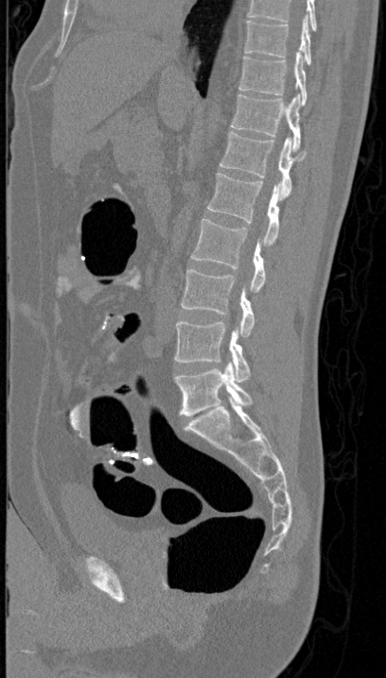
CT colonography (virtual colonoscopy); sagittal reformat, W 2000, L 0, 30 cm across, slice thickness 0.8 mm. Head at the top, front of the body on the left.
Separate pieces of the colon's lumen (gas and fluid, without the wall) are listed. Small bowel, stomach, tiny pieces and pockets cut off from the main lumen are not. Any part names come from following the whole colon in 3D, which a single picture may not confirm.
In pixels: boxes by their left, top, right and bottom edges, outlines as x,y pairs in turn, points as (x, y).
Position: prone, as the fluid layers on the anterior side.
The plane lies in the midline. Colon lumen: 7 pieces.
Cecum at (l=70, t=396, r=135, b=450): 3.5 cm wide, 25% of it is fluid, tagged bright, near 240 HU, up to 16 mm deep, fluid at (l=70, t=399, r=90, b=439). Transverse colon at (l=77, t=199, r=136, b=275): 4.3 cm wide, a little fluid, not tagged, about 40 HU, up to 4 mm deep, fluid at (l=77, t=223, r=81, b=248). Sigmoid colon at outline (98,464,101,464,107,474,114,477,114,482,128,476,151,488,154,492,154,500,149,511,144,515,133,516,107,507,94,488,94,467): 2.8 cm wide, no fluid. Cecum at (l=115, t=461, r=133, b=472): 0.7 cm wide, gas-filled, no fluid. Rectum near the sigmoid colon at outline (154,411,164,418,179,440,235,473,249,489,250,505,242,510,220,511,189,484,169,474,156,459,152,446,150,421): 3.1 cm wide, filled with gas. Sigmoid colon at (l=161, t=489, r=201, b=523): 2.6 cm wide, gas only. Rectum at (l=168, t=516, r=264, b=592): 5.5 cm wide, filled with gas.